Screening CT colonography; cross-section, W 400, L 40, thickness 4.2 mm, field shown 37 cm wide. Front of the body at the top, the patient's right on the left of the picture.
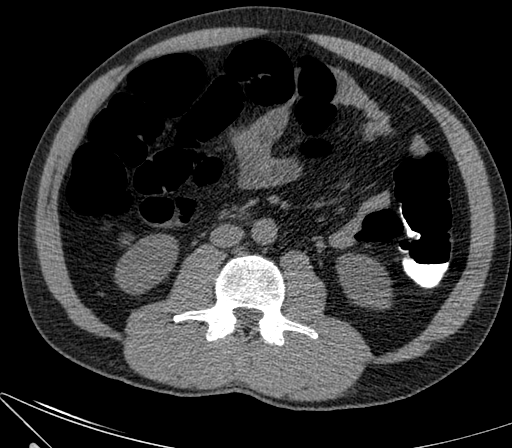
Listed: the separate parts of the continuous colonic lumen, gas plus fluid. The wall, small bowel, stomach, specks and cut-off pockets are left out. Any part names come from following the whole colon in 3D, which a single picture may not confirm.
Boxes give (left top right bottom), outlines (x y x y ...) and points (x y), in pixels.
Position: supine (lying on the back), as the fluid layers on the back side.
Level: about 6 cm above the top of the iliac crests. Colon lumen: 4 pieces.
| Part | Side | Place | Width | Content |
| --- | --- | --- | --- | --- |
| ascending colon | on the patient's right | (68 145 125 213) | 3.7 cm | filled with gas |
| transverse colon | on the patient's right | outline (118 95 135 99 155 121 157 119 154 113 160 120 157 133 149 140 143 132 128 124 126 126 134 138 144 146 142 159 135 164 127 163 91 128 98 116 111 109 111 102) | 2.3 cm | gas-filled, no fluid |
| transverse colon | on the patient's right | (129 55 203 115) | 3.8 cm | filled with gas |
| descending colon | on the patient's left | (395 155 450 287) | 3.5 cm | about 15% fluid, tagged (670 HU), up to 22 mm deep, fluid at (406 258 447 287) |